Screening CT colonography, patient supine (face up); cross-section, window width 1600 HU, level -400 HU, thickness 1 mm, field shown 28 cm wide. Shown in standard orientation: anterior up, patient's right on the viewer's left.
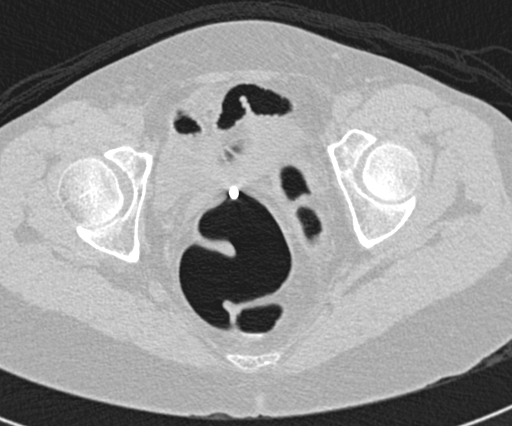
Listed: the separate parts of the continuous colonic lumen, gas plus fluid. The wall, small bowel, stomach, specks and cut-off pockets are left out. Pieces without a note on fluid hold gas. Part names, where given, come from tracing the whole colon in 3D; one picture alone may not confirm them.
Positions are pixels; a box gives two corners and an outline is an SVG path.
The slice lies about 12 cm below the top of the iliac crests. Colon lumen: 4 pieces.
Rectum near the sigmoid colon, near the midline, at outline M240 191L270 214L287 247L290 265L273 291L238 302L223 299L221 306L228 314V324L222 327L207 321L191 305L180 281V266L184 253L192 246L230 259L236 256L228 239L203 235L199 225L204 214L225 201L240 202Z: 3.0 cm wide. Upper rectum or lowest sigmoid colon, near the midline, at x1=237 y1=306 x2=280 y2=339: 1.6 cm wide, about 15% fluid, up to 5 mm deep, fluid at x1=239 y1=330 x2=264 y2=339. Sigmoid colon, near the midline, at x1=282 y1=168 x2=307 y2=197: 1.1 cm wide. Sigmoid colon, near the midline, at x1=299 y1=209 x2=319 y2=236: 0.7 cm wide.